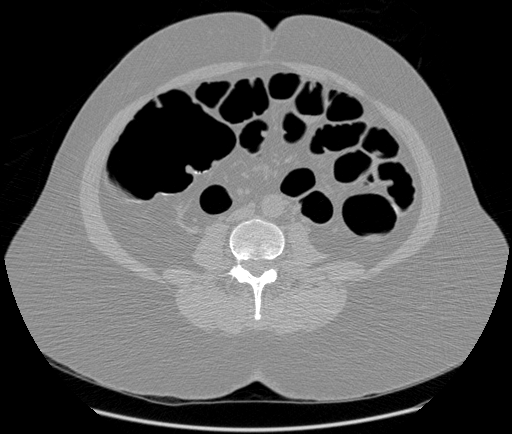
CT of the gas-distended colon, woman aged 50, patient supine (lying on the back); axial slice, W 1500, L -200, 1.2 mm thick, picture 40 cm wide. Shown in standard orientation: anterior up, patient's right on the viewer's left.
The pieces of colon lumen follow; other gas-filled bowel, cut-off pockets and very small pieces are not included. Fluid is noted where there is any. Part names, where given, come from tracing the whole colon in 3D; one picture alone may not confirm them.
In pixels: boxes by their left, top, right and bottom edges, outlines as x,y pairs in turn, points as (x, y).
Level: about 4 cm above the iliac crests. The open lumen of the colon shows in 2 places.
Cecum, on the patient's right, at outline (171,90,183,92,193,104,227,126,235,142,227,154,213,159,208,168,201,171,186,164,184,171,192,179,182,190,160,190,143,199,110,177,108,159,135,115,150,101,161,108,158,96): 5.6 cm wide. Descending colon, on the patient's left, at (l=343, t=194, r=395, b=234): 3.0 cm wide.